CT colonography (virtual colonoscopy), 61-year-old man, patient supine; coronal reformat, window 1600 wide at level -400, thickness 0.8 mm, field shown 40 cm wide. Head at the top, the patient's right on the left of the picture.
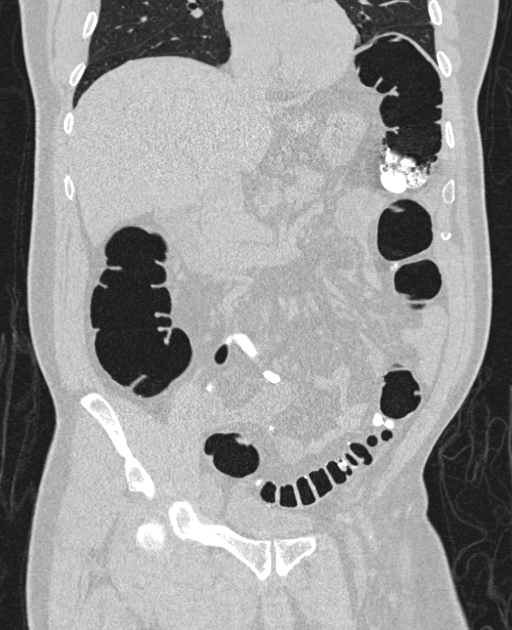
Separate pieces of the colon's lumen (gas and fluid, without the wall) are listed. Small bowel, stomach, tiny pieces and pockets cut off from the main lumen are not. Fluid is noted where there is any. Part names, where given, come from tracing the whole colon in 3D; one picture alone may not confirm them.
Pixels: a box is [left, top, right, bottom], an outline [x, y, x, y, ...], a point [x, y].
14 separate pieces of colon lumen.
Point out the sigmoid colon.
Sigmoid colon near the rectum, near the midline, [205, 433, 258, 476], 2.5 cm wide; near the midline, [261, 482, 275, 501], 0.9 cm wide; near the midline, [280, 486, 296, 506], 1.1 cm wide; on the patient's left, outline [301, 477, 306, 479, 307, 485, 314, 498, 314, 500, 310, 503, 304, 504, 302, 502, 299, 489, 297, 486, 297, 480], 0.9 cm wide; on the patient's left, outline [320, 469, 323, 470, 331, 487, 321, 496, 319, 495, 309, 474], 1.2 cm wide; on the patient's left, outline [330, 462, 336, 463, 338, 468, 343, 472, 345, 472, 348, 469, 347, 466, 350, 469, 351, 473, 349, 474, 346, 472, 344, 474, 345, 479, 341, 483, 337, 483, 327, 467, 327, 465], 0.9 cm wide, gas, with bright residue at its wall; on the patient's left, [351, 444, 371, 464], 0.8 cm wide; on the patient's left, [367, 435, 376, 446], 0.7 cm wide.
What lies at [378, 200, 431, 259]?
Descending colon, 3.5 cm wide.
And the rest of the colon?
Ascending colon near the right colic (hepatic) flexure, on the patient's right, outline [131, 226, 160, 237, 165, 246, 165, 257, 153, 260, 163, 268, 164, 280, 149, 286, 163, 287, 168, 292, 169, 312, 156, 310, 153, 316, 168, 318, 170, 324, 160, 325, 156, 330, 166, 332, 162, 341, 168, 345, 172, 331, 179, 329, 187, 337, 191, 351, 186, 367, 161, 390, 146, 396, 134, 390, 146, 374, 141, 373, 127, 385, 114, 379, 103, 367, 95, 344, 100, 329, 93, 327, 91, 318, 95, 288, 108, 287, 100, 280, 103, 272, 122, 269, 121, 265, 107, 263, 107, 244, 119, 230], 5.0 cm wide.
Loop of colon, near the midline, [215, 345, 226, 363], 0.8 cm wide.
Splenic flexure running into the transverse colon, on the patient's left, outline [388, 36, 395, 36, 389, 42, 406, 40, 429, 62, 441, 92, 441, 102, 434, 107, 440, 109, 439, 119, 433, 121, 440, 130, 440, 147, 432, 155, 436, 158, 432, 161, 428, 156, 424, 180, 402, 192, 389, 191, 381, 180, 383, 151, 390, 148, 387, 142, 383, 143, 386, 132, 397, 134, 400, 127, 386, 125, 380, 106, 387, 95, 400, 94, 398, 87, 377, 90, 382, 76, 372, 86, 366, 85, 359, 76, 361, 68, 355, 63, 356, 55], 3.4 cm wide, fluid fills about 15%, contrast-tagged, about 660 HU, fluid at [381, 149, 429, 192].
Sigmoid-descending junction, on the patient's left, [381, 371, 420, 418], 2.5 cm wide.
Descending colon, on the patient's left, [395, 260, 440, 298], 2.9 cm wide.